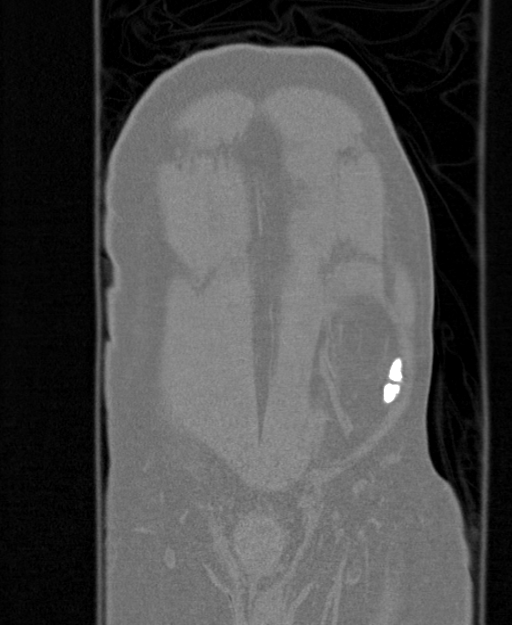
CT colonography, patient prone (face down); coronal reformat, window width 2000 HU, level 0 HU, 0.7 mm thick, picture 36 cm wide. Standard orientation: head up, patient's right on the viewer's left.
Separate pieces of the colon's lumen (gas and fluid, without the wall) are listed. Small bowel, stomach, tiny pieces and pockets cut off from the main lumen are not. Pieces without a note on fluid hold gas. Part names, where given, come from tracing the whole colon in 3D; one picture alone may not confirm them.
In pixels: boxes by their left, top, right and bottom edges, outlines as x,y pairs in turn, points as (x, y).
The open lumen of the colon shows in 2 places.
1. Sigmoid colon, on the patient's left: (l=383, t=384, r=397, b=402); 0.7 cm wide; filled with fluid, tagged bright, near 2270 HU.
2. Sigmoid colon, on the patient's left: (l=389, t=360, r=401, b=380); 0.8 cm wide; fluid-filled, almost no gas, tagged bright, near 2210 HU.